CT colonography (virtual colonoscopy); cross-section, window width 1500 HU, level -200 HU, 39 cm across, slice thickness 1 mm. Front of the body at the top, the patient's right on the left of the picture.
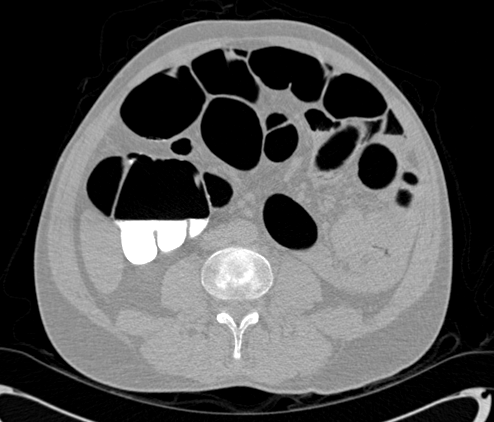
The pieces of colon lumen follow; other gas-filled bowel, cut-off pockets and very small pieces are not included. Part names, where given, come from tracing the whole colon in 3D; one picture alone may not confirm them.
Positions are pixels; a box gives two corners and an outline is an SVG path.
Position: supine, as the fluid layers on the back side.
Height: about 2 cm above the iliac crests. Colon lumen: 8 pieces.
| Part | Side | Place | Width | Content |
| --- | --- | --- | --- | --- |
| colon | on the patient's right | x1=87 y1=157 x2=121 y2=215 | 2.4 cm | no fluid |
| colon | on the patient's right | x1=115 y1=153 x2=208 y2=265 | 6.4 cm | 40% of it is fluid, contrast-tagged, about 920 HU, up to 38 mm deep, fluid at x1=117 y1=217 x2=207 y2=265 |
| colon | on the patient's right | x1=120 y1=66 x2=204 y2=138 | 4.8 cm | gas-filled, no fluid |
| colon | near the midline | x1=201 y1=98 x2=261 y2=169 | 4.5 cm | gas-filled, no fluid |
| colon | near the midline | x1=204 y1=173 x2=231 y2=206 | 1.7 cm | gas-filled, no fluid |
| colon | on the patient's left | x1=263 y1=194 x2=316 y2=248 | 3.3 cm | no fluid |
| colon | on the patient's left | x1=398 y1=192 x2=409 y2=204 | 0.7 cm | no fluid |
| colon | on the patient's left | x1=404 y1=173 x2=416 y2=183 | 0.7 cm | gas only |